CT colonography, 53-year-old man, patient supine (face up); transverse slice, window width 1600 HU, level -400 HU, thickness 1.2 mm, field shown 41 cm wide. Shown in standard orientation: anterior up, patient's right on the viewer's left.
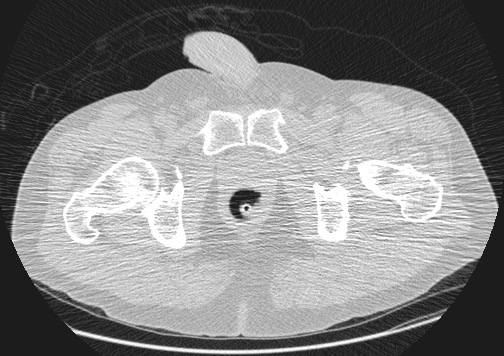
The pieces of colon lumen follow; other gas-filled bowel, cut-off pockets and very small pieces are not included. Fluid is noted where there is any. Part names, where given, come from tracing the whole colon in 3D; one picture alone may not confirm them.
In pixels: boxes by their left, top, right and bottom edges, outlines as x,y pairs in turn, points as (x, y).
Level: about 18 cm below the top of the iliac crests. The open lumen of the colon shows in one place.
1. Rectum, near the midline: outline (247,190,259,193,256,194,259,196,256,197,254,199,255,201,253,202,241,202,238,205,238,208,232,209,240,213,233,214,230,205,236,202,231,202,230,200,233,196,237,196,236,194,234,194,235,192); 1.0 cm wide; gas, with bright residue at its wall.